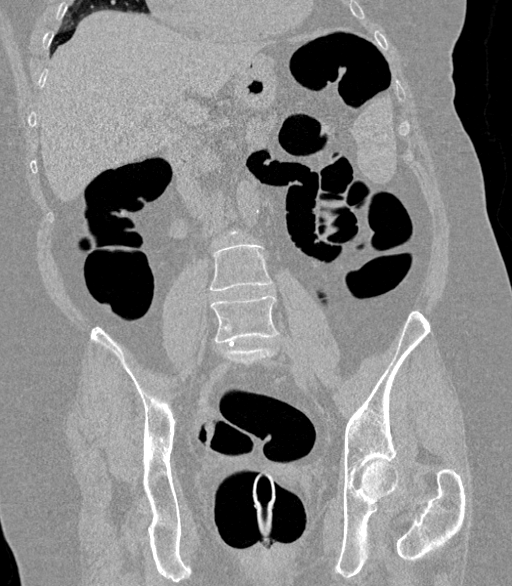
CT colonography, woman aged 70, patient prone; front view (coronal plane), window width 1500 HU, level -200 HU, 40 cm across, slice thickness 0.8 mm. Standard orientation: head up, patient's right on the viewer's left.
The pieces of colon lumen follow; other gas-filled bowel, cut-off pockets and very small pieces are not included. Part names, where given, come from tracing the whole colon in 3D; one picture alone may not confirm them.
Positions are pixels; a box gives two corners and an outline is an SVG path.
10 separate pieces of colon lumen.
| Part | Side | Place | Width | Content |
| --- | --- | --- | --- | --- |
| loop of colon | on the patient's right | x1=84 y1=250 x2=153 y2=319 | 4.3 cm | filled with gas |
| loop of colon | on the patient's right | outline M156 158L165 161L171 171L161 194L149 201L137 197L142 203L139 209L121 207L119 211L109 212L133 224L123 231L136 233L141 238L140 245L97 246V238L90 230L85 213L87 186L106 170Z | 3.1 cm | filled with gas |
| rectum | near the midline | x1=215 y1=472 x2=261 y2=547 | 3.2 cm | gas-filled; some tagged residue lies along the wall |
| loop of colon | near the midline | outline M237 391L271 397L301 412L312 424L315 434L309 451L288 461L268 458L263 449L272 435L268 432L261 438L231 422L220 410L223 397Z | 3.4 cm | filled with gas |
| loop of colon | near the midline | x1=257 y1=476 x2=270 y2=511 | 1.1 cm | gas, with bright residue at its wall |
| rectum | - | x1=270 y1=483 x2=305 y2=542 | 2.5 cm | gas-filled; some tagged residue lies along the wall |
| loop of colon | on the patient's left | x1=279 y1=115 x2=325 y2=155 | 3.0 cm | no fluid |
| loop of colon | on the patient's left | outline M335 33L351 34L371 43L383 56L390 74L386 88L356 107L349 105L338 90L347 71L345 66L339 65L336 78L327 80L319 89L303 85L290 70L291 58L299 48Z | 3.3 cm | no fluid |
| loop of colon | on the patient's left | x1=346 y1=254 x2=410 y2=297 | 2.7 cm | gas only |
| loop of colon | on the patient's left | x1=369 y1=193 x2=411 y2=249 | 3.0 cm | filled with gas |